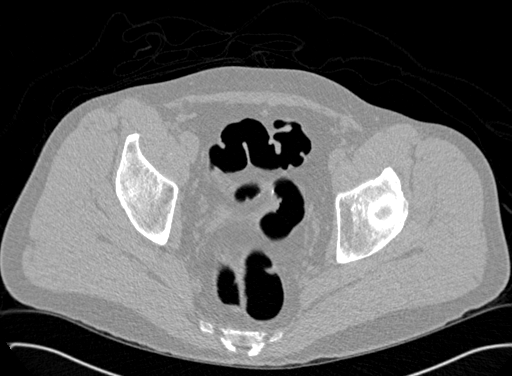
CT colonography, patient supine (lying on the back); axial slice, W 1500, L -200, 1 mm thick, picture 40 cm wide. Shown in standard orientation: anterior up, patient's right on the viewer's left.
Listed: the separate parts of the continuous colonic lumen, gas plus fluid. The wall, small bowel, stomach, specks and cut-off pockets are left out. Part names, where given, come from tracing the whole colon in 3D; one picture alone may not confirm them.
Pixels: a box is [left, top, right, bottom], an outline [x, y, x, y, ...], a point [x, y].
Height: about 13 cm below the top of the iliac crests. 5 separate pieces of colon lumen.
1. Sigmoid colon, near the midline: outline [244, 119, 255, 120, 263, 126, 268, 135, 267, 144, 273, 145, 277, 155, 281, 153, 282, 145, 274, 135, 290, 132, 293, 128, 291, 123, 299, 125, 309, 140, 310, 148, 307, 153, 302, 150, 298, 153, 302, 158, 298, 165, 288, 163, 286, 168, 265, 168, 252, 163, 244, 140, 241, 146, 246, 164, 241, 169, 224, 171, 211, 162, 210, 149, 215, 145, 224, 149, 226, 145, 221, 137, 223, 130]; 2.0 cm wide; no fluid.
2. Rectum, near the midline: [218, 269, 238, 303]; 1.4 cm wide; gas only.
3. Sigmoid colon, near the midline: [236, 187, 257, 199]; 0.7 cm wide; gas only.
4. Upper rectum or lowest sigmoid colon, near the midline: [245, 253, 282, 319]; 2.8 cm wide; gas-filled, no fluid.
5. Sigmoid colon, on the patient's left: outline [279, 181, 290, 181, 296, 187, 303, 202, 303, 214, 301, 219, 285, 235, 274, 238, 264, 232, 261, 220, 269, 213, 276, 213, 280, 207, 283, 199, 275, 191, 276, 184]; 2.0 cm wide; no fluid.